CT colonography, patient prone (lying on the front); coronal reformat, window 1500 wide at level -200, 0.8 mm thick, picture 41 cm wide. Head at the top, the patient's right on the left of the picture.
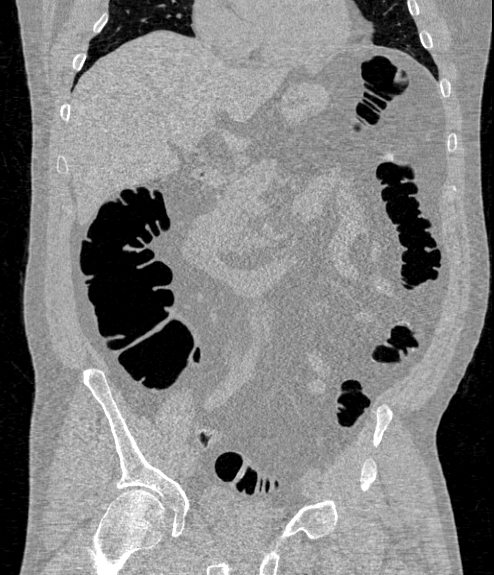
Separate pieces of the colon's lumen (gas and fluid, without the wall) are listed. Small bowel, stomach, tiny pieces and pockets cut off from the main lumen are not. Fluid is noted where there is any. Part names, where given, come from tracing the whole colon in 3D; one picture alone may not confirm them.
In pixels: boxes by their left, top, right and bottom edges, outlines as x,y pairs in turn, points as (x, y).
Colon lumen: 10 pieces.
Right colic (hepatic) flexure running into the ascending colon, on the patient's right, at outline (142,187,152,200,155,191,161,194,169,225,163,228,156,219,155,235,146,223,149,242,137,235,142,247,126,243,121,250,151,251,153,256,135,268,139,270,156,261,164,264,171,272,170,281,151,289,169,290,173,300,162,307,167,313,163,319,125,346,111,348,109,342,126,336,102,335,99,330,96,306,88,294,91,284,86,282,94,275,86,275,81,268,82,243,92,242,88,231,102,205,118,201,127,205,121,193,131,190,137,194): 5.0 cm wide. Cecum-ascending junction, on the patient's right, at outline (173,320,184,325,192,339,185,366,166,387,146,386,143,383,146,376,135,379,120,363,119,356): 3.9 cm wide. Rectosigmoid region, near the midline, at (l=215, t=452, r=241, b=480): 2.0 cm wide. Sigmoid colon, near the midline, at outline (248,468,250,468,251,471,256,473,256,481,253,491,251,493,247,492,245,488,243,488,242,490,238,490,237,488,237,484,243,478): 1.2 cm wide. Sigmoid colon near the descending colon, on the patient's left, at outline (349,380,358,382,360,389,356,388,356,392,364,395,369,400,369,403,362,409,362,412,350,425,343,425,340,423,337,414,342,411,339,408,343,409,342,410,344,411,346,407,339,402,338,399,341,395,351,392,349,390,343,390,342,388,343,383): 1.7 cm wide. Left colic (splenic) flexure running into the transverse colon, on the patient's left, at outline (359,103,371,109,376,114,378,118,374,123,370,123,357,112,357,107): 0.9 cm wide. Left colic (splenic) flexure, on the patient's left, at outline (375,57,382,57,395,67,392,83,396,86,397,84,399,85,397,86,402,90,398,93,387,93,386,95,390,97,389,100,368,88,365,84,368,86,374,85,365,80,362,76,362,63,373,60): 2.3 cm wide. Left colic (splenic) flexure, on the patient's left, at (l=364, t=93, r=385, b=108): 0.6 cm wide. Descending colon near the sigmoid colon, on the patient's left, at outline (396,326,406,327,410,332,409,334,415,340,417,346,406,347,405,352,402,348,400,348,397,351,397,360,400,363,389,363,383,360,375,359,374,352,376,351,376,347,381,344,393,346,388,342,388,340,392,336,392,329,394,329): 1.6 cm wide, almost all gas. Descending colon, on the patient's left, at outline (388,162,410,169,412,178,402,177,399,182,410,182,415,186,416,192,409,193,407,197,414,198,418,204,416,208,420,212,416,217,428,222,429,226,423,230,435,243,433,247,424,246,423,250,438,250,440,256,439,266,431,267,436,271,436,276,417,284,409,284,407,278,403,279,402,266,407,263,402,256,408,248,401,243,401,231,397,229,400,224,390,218,386,208,388,201,382,197,382,191,391,186,382,183,376,173,380,164): 2.3 cm wide.